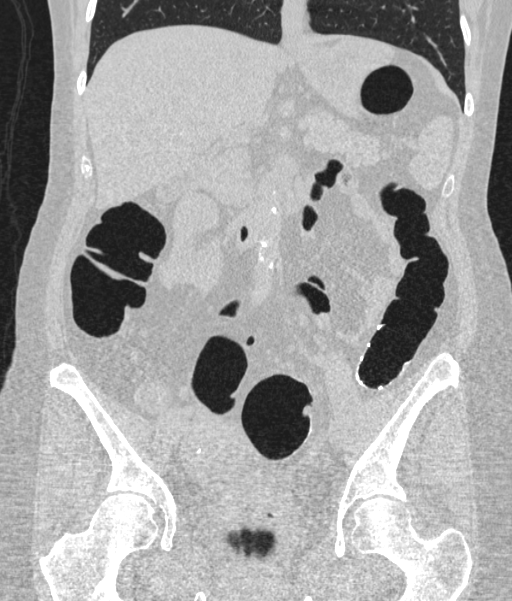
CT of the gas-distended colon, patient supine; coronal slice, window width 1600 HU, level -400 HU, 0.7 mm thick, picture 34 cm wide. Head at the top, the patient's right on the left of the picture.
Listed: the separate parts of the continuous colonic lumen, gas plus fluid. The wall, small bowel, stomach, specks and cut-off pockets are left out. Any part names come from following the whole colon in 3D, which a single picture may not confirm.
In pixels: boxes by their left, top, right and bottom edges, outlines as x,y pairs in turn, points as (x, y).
8 separate pieces of colon lumen.
Ascending colon, on the patient's right, at outline (81,255,106,276,116,281,125,279,145,291,142,304,131,306,127,303,123,307,122,319,113,333,96,336,87,333,75,321,71,272): 3.4 cm wide, no fluid. Ascending colon, on the patient's right, at outline (125,202,131,202,150,214,164,232,164,243,154,258,143,251,137,253,145,263,152,264,144,281,111,268,88,252,104,254,100,248,87,245,87,236,103,222,101,218,105,212): 3.3 cm wide, gas-filled, no fluid. Cecum, on the patient's right, at (l=133, t=382, r=166, b=407): 1.6 cm wide, filled with fluid, not tagged, about 60 HU. Sigmoid colon, on the patient's right, at (l=193, t=336, r=246, b=412): 3.1 cm wide, gas-filled, no fluid. Rectum, near the midline, at (l=241, t=532, r=272, b=551): 0.8 cm wide, filled with gas. Sigmoid colon, near the midline, at (l=242, t=375, r=311, b=458): 4.0 cm wide, no fluid. Descending colon near the sigmoid colon, on the patient's left, at outline (389,185,393,185,393,192,407,189,424,201,422,213,428,230,423,234,438,244,447,268,441,283,442,301,433,307,434,321,411,358,387,383,371,387,360,377,360,365,372,338,386,324,382,320,387,308,400,299,396,290,407,265,420,258,405,258,401,254,401,244,395,235,398,217,385,210,382,203,381,195): 3.0 cm wide, gas-filled; some tagged residue lies along the wall. Splenic flexure, on the patient's left, at (l=361, t=66, r=412, b=113): 3.0 cm wide, gas-filled, no fluid.